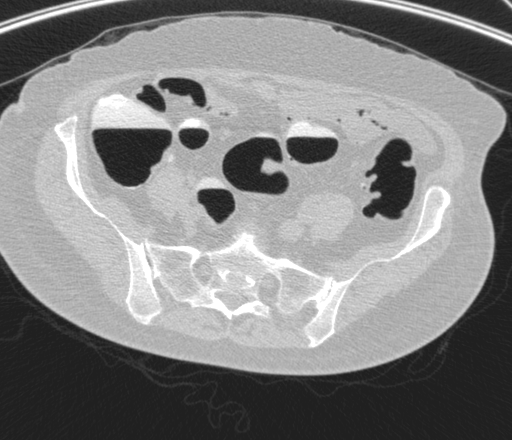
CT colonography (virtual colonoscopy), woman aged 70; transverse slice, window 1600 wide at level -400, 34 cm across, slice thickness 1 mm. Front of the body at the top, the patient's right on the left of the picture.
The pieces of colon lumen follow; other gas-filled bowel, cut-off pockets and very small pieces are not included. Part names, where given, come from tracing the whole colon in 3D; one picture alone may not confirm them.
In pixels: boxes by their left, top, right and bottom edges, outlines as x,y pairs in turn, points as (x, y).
The fluid lies against the anterior wall of the bowel, so the patient is prone (face down).
Height: about 4 cm below the top of the iliac crests. 4 separate pieces of colon lumen.
1. Cecum, on the patient's right: (l=91, t=93, r=172, b=185); 4.6 cm wide; fluid fills about 40%, tagged bright, near 280 HU, up to 26 mm deep, fluid at (l=91, t=93, r=172, b=131).
2. Sigmoid colon, near the midline: outline (259,132,273,135,279,148,281,159,264,156,259,172,267,176,282,174,286,179,286,186,280,192,239,188,224,173,225,156,237,145,254,139); 2.4 cm wide; about 5% fluid, up to 5 mm deep, fluid at (l=255, t=132, r=273, b=138).
3. Sigmoid colon, on the patient's left: (l=286, t=121, r=336, b=162); 2.6 cm wide; fluid fills about 40%, contrast-tagged, about 280 HU, up to 13 mm deep, fluid at (l=286, t=121, r=335, b=139).
4. Junction of the sigmoid and descending colon, on the patient's left: outline (393,140,401,140,410,150,409,158,400,161,402,166,412,167,414,170,410,198,397,217,379,211,372,216,366,215,364,208,382,195,377,189,371,190,378,175,375,172,368,175,367,173,372,170,378,156); 2.4 cm wide; no fluid.